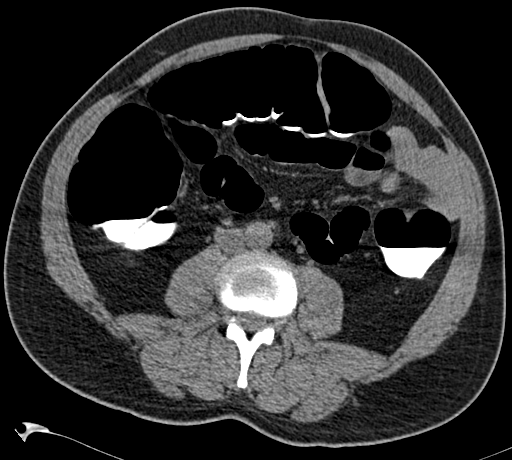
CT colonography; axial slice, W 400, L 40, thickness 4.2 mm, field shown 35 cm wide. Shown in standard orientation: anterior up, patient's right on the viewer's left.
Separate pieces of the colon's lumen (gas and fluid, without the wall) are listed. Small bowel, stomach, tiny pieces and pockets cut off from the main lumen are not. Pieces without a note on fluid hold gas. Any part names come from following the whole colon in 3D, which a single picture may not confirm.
In pixels: boxes by their left, top, right and bottom edges, outlines as x,y pairs in turn, points as (x, y).
The fluid lies against the back wall of the bowel, so the patient is supine.
Level: about 4 cm above the iliac crests. Colon lumen: 4 pieces.
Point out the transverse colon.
Across the midline, (l=160, t=46, r=324, b=135), 4.5 cm wide, under 5% fluid, tagged bright, near 500 HU, fluid at (l=222, t=111, r=264, b=124); on the patient's left, (l=323, t=53, r=388, b=136), 3.6 cm wide, a little fluid, tagged (680 HU), up to 5 mm deep, fluid at (l=331, t=129, r=351, b=136).
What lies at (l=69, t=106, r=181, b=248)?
Cecum-ascending junction, 5.7 cm wide, fluid fills about 15%, tagged bright, near 670 HU, up to 22 mm deep, fluid at (l=94, t=216, r=172, b=248).
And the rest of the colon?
Descending colon, on the patient's left, (l=376, t=210, r=448, b=277), 3.4 cm wide, 40% of it is fluid, contrast-tagged, about 650 HU, up to 22 mm deep, fluid at (l=382, t=245, r=443, b=277).
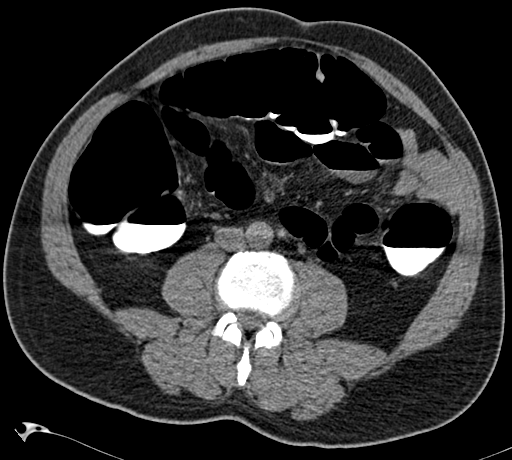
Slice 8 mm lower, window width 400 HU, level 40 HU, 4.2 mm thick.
3 separate pieces of colon lumen.
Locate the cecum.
On the patient's right, outline (132,102,145,105,159,124,176,185,168,184,137,202,116,223,131,223,133,217,168,198,179,205,183,216,181,233,172,243,145,252,128,250,126,227,91,232,85,224,93,222,92,215,88,211,81,214,70,194,73,171,103,121), 5.6 cm wide, about 15% fluid, contrast-tagged, about 650 HU, up to 22 mm deep, fluid at (l=85, t=221, r=183, b=252).
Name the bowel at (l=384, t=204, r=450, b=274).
Descending colon, 3.5 cm wide, about 35% fluid, tagged (640 HU), up to 21 mm deep, fluid at (l=385, t=244, r=443, b=274).
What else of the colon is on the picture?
Transverse colon, across the midline, outline (288,49,304,51,303,59,310,53,314,55,313,78,320,86,326,80,321,65,323,56,330,57,335,65,340,65,341,59,352,64,380,91,384,103,380,116,348,126,339,134,341,123,329,115,326,120,333,135,323,142,313,142,297,134,297,125,277,121,282,116,280,111,274,117,271,109,260,116,211,114,187,103,172,102,163,94,165,84,178,76,185,90,186,72,204,64,226,65,229,58), 4.1 cm wide, under 5% fluid, contrast-tagged, about 820 HU, up to 8 mm deep, fluid at (l=297, t=131, r=333, b=142).
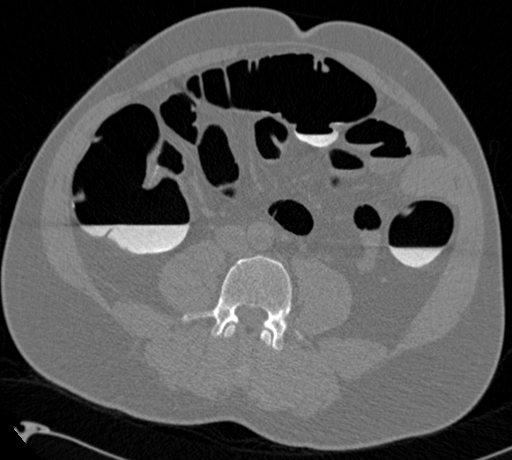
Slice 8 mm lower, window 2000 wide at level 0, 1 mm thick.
Colon lumen: 4 pieces.
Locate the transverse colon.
On the patient's right, (l=187, t=76, r=200, b=97), 0.8 cm wide; on the patient's left, outline (288,54,311,55,312,68,316,71,319,62,322,73,330,70,326,58,336,61,371,87,375,94,372,110,355,120,329,122,327,126,334,139,317,146,298,138,297,124,280,111,230,104,224,107,207,99,202,77,206,71,222,71,230,102,227,67,245,60,250,73,253,62,257,70,261,59), 3.9 cm wide, 5% of it is fluid, contrast-tagged, about 770 HU, up to 12 mm deep, fluid at (l=295, t=130, r=334, b=146).
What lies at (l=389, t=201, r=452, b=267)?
Descending colon, 3.4 cm wide, 25% of it is fluid, tagged bright, near 640 HU, up to 16 mm deep, fluid at (l=390, t=245, r=441, b=267).
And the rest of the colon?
Cecum, on the patient's right, outline (133,104,152,113,158,130,157,139,145,156,141,187,151,190,163,179,174,181,188,213,182,240,161,252,134,253,107,236,93,236,83,229,75,210,76,203,86,199,82,188,73,193,75,172,91,144,102,139,96,132,109,117), 4.3 cm wide, 20% of it is fluid, tagged (620 HU), up to 22 mm deep, fluid at (l=82, t=222, r=187, b=253).